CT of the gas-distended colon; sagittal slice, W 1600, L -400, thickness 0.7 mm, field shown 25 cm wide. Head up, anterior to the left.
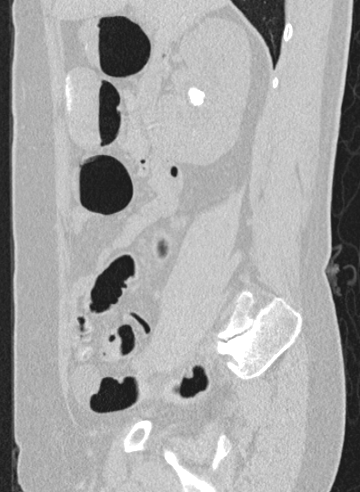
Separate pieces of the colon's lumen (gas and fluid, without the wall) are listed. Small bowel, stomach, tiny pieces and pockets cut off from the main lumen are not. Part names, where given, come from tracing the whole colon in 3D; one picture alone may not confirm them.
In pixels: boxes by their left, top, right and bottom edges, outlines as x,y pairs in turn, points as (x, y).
Patient prone: fluid settles along the anterior wall.
The plane lies 4 cm right of the midline. Colon lumen: 3 pieces.
1. Transverse colon: (l=67, t=77, r=119, b=147); 3.5 cm wide; fluid fills about 65%, untagged (50 HU), up to 25 mm deep, fluid at (l=67, t=77, r=102, b=147).
2. Transverse colon: (l=68, t=155, r=132, b=213); 3.7 cm wide; fluid fills about 10%, untagged (0 HU), up to 9 mm deep, fluid at (l=68, t=166, r=80, b=199).
3. Transverse colon: (l=83, t=16, r=149, b=76); 3.8 cm wide; fluid fills about 15%, untagged (30 HU), up to 12 mm deep, fluid at (l=83, t=19, r=99, b=63).